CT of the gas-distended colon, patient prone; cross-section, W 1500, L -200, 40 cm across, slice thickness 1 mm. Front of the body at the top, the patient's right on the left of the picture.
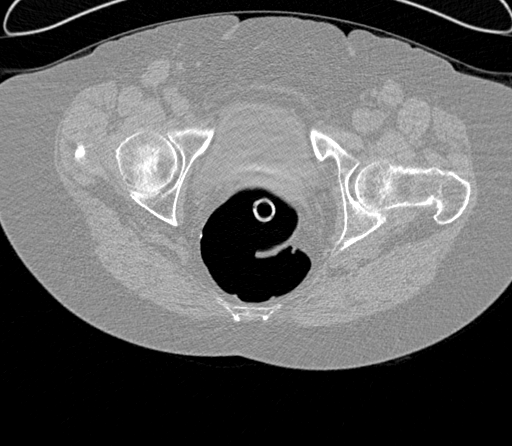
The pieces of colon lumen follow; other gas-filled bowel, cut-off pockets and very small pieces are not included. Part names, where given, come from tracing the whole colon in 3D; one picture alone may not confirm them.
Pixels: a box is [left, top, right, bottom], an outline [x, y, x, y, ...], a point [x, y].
The slice lies about 15 cm below the iliac crests. Colon lumen: 2 pieces.
1. Colon, across the midline: [201, 190, 310, 301] (without the non-lumen island at outline [262, 196, 268, 197, 276, 207, 276, 213, 274, 217, 270, 221, 265, 223, 259, 222, 253, 216, 251, 211, 252, 202, 255, 199]); 4.4 cm wide; gas only.
2. Colon, near the midline: [257, 203, 270, 216]; 0.9 cm wide; gas, with bright residue at its wall.